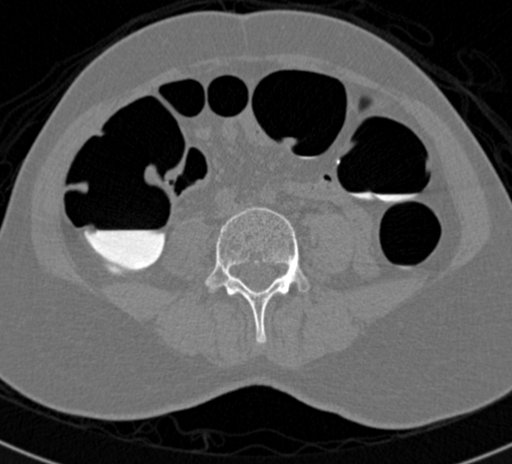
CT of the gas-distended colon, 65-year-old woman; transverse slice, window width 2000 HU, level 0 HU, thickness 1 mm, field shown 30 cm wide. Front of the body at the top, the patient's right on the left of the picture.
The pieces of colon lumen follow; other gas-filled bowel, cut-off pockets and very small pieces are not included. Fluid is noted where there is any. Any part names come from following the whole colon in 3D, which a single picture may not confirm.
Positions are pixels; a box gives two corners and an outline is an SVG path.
The fluid lies against the back wall of the bowel, so the patient is supine (lying on the back).
Height: about 1 cm above the top of the iliac crests. The open lumen of the colon shows in 4 places.
1. Cecum near the ascending colon, on the patient's right: outline M148 96L156 99L175 120L183 150L175 165L162 176L151 162L143 170L144 182L160 189L169 204L164 224L156 228L155 261L118 274L108 269L106 260L96 251L97 227L92 222L76 226L66 211L65 194H86L89 183L66 181L86 142L93 136H103L104 125L119 110Z; 4.1 cm wide; fluid fills about 20%, contrast-tagged, about 860 HU, up to 28 mm deep, fluid at x1=96 y1=228 x2=157 y2=274.
2. Transverse colon, on the patient's left: x1=252 y1=70 x2=345 y2=158; 4.0 cm wide.
3. Transverse colon, on the patient's left: x1=338 y1=117 x2=428 y2=200; 4.3 cm wide; fluid fills about 10%, tagged bright, near 710 HU, up to 7 mm deep, fluid at x1=350 y1=189 x2=414 y2=200.
4. Descending colon, on the patient's left: x1=380 y1=202 x2=440 y2=269; 3.4 cm wide; under 5% fluid, up to 4 mm deep, fluid at x1=398 y1=264 x2=410 y2=269.